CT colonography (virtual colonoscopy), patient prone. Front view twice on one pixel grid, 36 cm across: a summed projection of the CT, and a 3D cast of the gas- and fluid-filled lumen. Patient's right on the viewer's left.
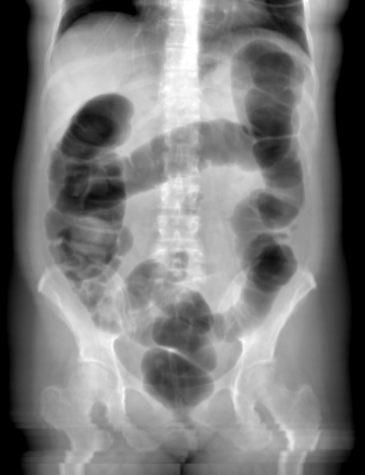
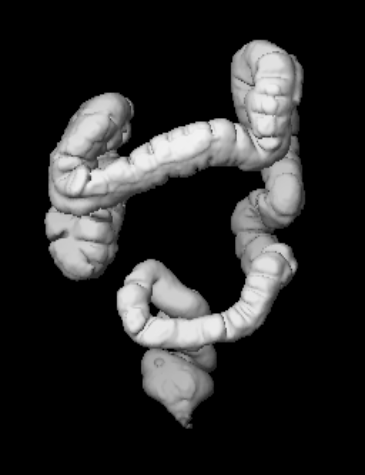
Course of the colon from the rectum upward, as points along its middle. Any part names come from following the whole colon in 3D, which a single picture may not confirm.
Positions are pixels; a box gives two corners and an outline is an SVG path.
Rectum: (x=182, y=418) to (x=164, y=391) to (x=173, y=369) to (x=188, y=357).
Rectosigmoid region: (x=188, y=357) to (x=177, y=332) to (x=200, y=312).
Sigmoid colon: (x=200, y=312) to (x=180, y=304) to (x=153, y=276) to (x=134, y=299) to (x=146, y=333) to (x=182, y=333) to (x=220, y=330) to (x=252, y=310) to (x=260, y=294).
Sigmoid-descending junction: (x=260, y=294) to (x=278, y=264) to (x=267, y=269) to (x=257, y=258).
Descending colon: (x=257, y=258) to (x=252, y=223) to (x=274, y=206) to (x=287, y=206) to (x=287, y=174) to (x=275, y=151) to (x=275, y=119) to (x=259, y=89) to (x=259, y=79).
Splenic flexure: (x=259, y=79) to (x=272, y=62) to (x=278, y=92) to (x=275, y=100).
Transverse colon: (x=275, y=100) to (x=272, y=138) to (x=242, y=148) to (x=207, y=142) to (x=170, y=156) to (x=138, y=175) to (x=102, y=193) to (x=69, y=188) to (x=75, y=153) to (x=93, y=130).
Right colic (hepatic) flexure: (x=93, y=130) to (x=106, y=119) to (x=89, y=138).
Ascending colon: (x=89, y=138) to (x=96, y=175) to (x=98, y=185).
Cecum-ascending junction: (x=98, y=185) to (x=93, y=220).
Cecum: (x=93, y=220) to (x=79, y=249).
The colon measures 153 cm along its middle. Gas 1,990 mL, fluid 70 mL. The largest share of the fluid, 30 mL, is in the transverse colon. Widest in the transverse colon, 3.9 cm. The splenic flexure is 19 cm and the hepatic flexure 14 cm above the top of the iliac crests.